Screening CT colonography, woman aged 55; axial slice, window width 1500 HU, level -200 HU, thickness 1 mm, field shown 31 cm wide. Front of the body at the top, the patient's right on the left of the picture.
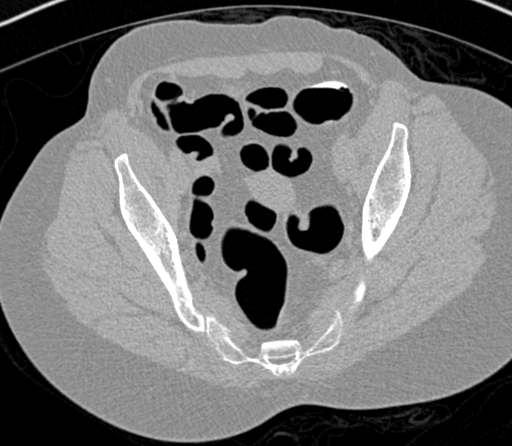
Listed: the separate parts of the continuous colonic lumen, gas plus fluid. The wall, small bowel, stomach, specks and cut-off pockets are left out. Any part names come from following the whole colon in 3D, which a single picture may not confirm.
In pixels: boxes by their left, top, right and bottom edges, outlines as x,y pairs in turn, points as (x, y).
Patient prone (lying on the front): fluid settles along the anterior wall.
Height: about 9 cm below the top of the iliac crests. The open lumen of the colon shows in 3 places.
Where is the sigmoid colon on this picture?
On the patient's left, (l=287, t=206, r=342, b=252), 2.0 cm wide, gas-filled, no fluid; on the patient's left, (l=294, t=82, r=351, b=123), 2.3 cm wide, 10% of it is fluid, tagged (860 HU), up to 5 mm deep, fluid at (l=309, t=82, r=346, b=90).
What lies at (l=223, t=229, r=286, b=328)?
Rectosigmoid region, 2.8 cm wide, gas only.